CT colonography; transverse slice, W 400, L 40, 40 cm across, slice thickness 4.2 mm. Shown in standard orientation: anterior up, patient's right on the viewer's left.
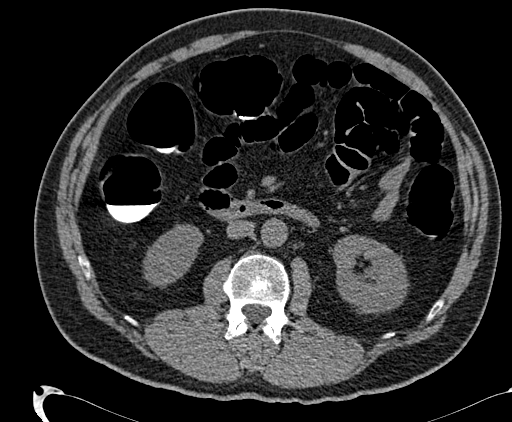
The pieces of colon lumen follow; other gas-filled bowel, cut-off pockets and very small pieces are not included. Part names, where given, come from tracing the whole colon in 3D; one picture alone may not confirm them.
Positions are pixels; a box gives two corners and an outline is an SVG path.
Position: supine, as the fluid layers on the posterior side.
Height: about 9 cm above the iliac crests. The open lumen of the colon shows in 4 places.
1. Ascending colon, on the patient's right: x1=104 y1=158 x2=159 y2=222; 3.5 cm wide; fluid fills about 25%, contrast-tagged, about 780 HU, up to 16 mm deep, fluid at x1=109 y1=202 x2=156 y2=222.
2. Transverse colon, on the patient's right: x1=128 y1=84 x2=192 y2=152; 4.3 cm wide; under 5% fluid, contrast-tagged, about 610 HU, up to 6 mm deep, fluid at x1=157 y1=145 x2=175 y2=152.
3. Transverse colon, near the midline: x1=202 y1=57 x2=280 y2=115; 4.0 cm wide; gas-filled; some tagged residue lies along the wall.
4. Descending colon, on the patient's left: x1=408 y1=167 x2=452 y2=233; 2.8 cm wide; no fluid.